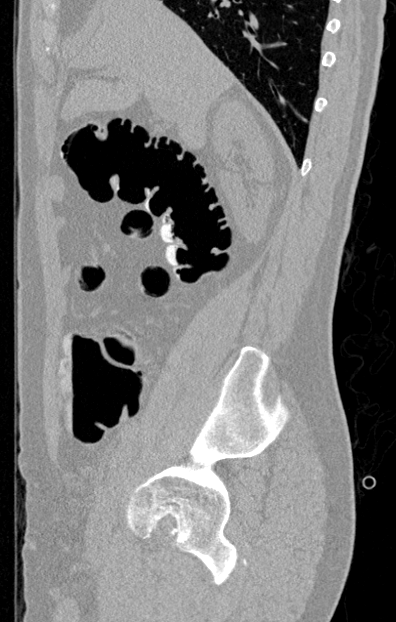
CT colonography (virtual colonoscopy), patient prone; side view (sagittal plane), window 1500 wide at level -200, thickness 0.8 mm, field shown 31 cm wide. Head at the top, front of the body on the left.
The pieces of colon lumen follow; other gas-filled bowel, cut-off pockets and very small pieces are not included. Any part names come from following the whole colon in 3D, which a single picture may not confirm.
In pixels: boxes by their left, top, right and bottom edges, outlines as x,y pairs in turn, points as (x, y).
The plane lies 6 cm right of the midline. Colon lumen: 2 pieces.
Cecum at outline (76,335,96,342,100,355,112,366,135,374,140,372,136,412,129,415,125,403,113,425,94,421,103,430,94,442,77,438,66,421,67,397,73,397,74,390,61,386,65,376,61,361,66,357,66,338): 4.2 cm wide, fluid fills about 15%, near 160 HU, up to 10 mm deep, fluid at (l=61, t=338, r=73, b=390) and (l=65, t=396, r=73, b=430). Stretch from the transverse colon to the ascending colon at outline (115,119,122,126,128,120,131,133,143,128,144,148,155,138,157,150,166,137,167,146,178,144,178,161,187,152,195,159,192,167,203,168,203,192,212,188,216,197,207,208,221,207,224,216,216,221,225,221,219,229,230,232,228,246,209,251,227,255,219,270,191,282,181,279,177,269,193,266,175,266,166,256,169,245,161,227,175,221,163,221,173,219,170,205,159,215,150,208,158,184,144,187,145,198,137,203,119,197,116,172,108,178,108,200,96,200,82,187,62,147,88,125,96,126,92,132,98,140,106,140): 3.7 cm wide, 5% of it is fluid, tagged bright, near 490 HU, fluid at (l=163, t=216, r=173, b=221) and (l=161, t=224, r=183, b=266).